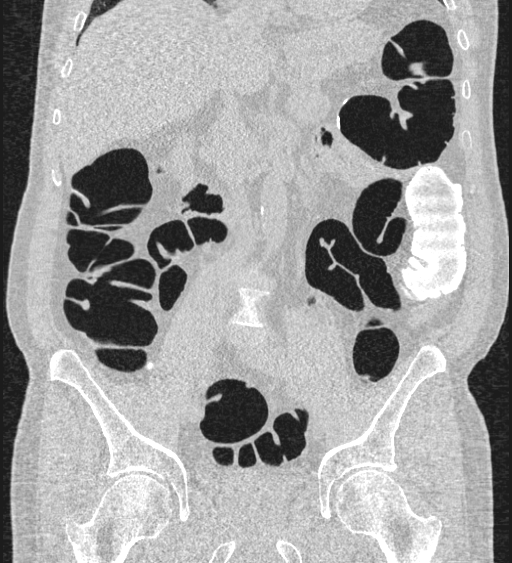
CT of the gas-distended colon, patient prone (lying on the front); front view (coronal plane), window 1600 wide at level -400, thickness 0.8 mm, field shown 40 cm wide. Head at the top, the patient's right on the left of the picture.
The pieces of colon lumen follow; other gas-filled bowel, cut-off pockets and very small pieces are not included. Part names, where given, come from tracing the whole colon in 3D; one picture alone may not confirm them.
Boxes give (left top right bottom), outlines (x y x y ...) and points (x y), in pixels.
The open lumen of the colon shows in 12 places.
| Part | Side | Place | Width | Content |
| --- | --- | --- | --- | --- |
| ascending colon | on the patient's right | (64 259 156 345) | 3.6 cm | gas-filled, no fluid |
| transverse colon near the right colic (hepatic) flexure | on the patient's right | outline (74 229 106 234 108 239 104 243 105 246 113 240 127 242 132 246 132 253 126 258 98 264 90 269 97 260 95 257 90 260 84 270 80 270 68 254 71 245 67 241 67 237 69 231) | 2.3 cm | filled with gas |
| right colic (hepatic) flexure | on the patient's right | (70 148 151 224) | 4.2 cm | gas-filled, no fluid |
| ascending colon | on the patient's right | (97 349 145 371) | 1.7 cm | gas only |
| upper rectum or lowest sigmoid colon | near the midline | (200 379 267 442) | 3.8 cm | filled with gas |
| sigmoid colon | on the patient's right | (213 447 232 464) | 1.2 cm | no fluid |
| sigmoid colon | near the midline | (239 444 255 466) | 1.2 cm | gas only |
| sigmoid colon | near the midline | outline (296 409 301 410 307 416 303 431 304 446 296 457 289 460 283 453 282 460 278 465 263 461 255 441 267 432 271 434 273 443 279 446 281 442 274 429 274 422 284 414 289 414 296 421 299 421) | 2.0 cm | filled with gas |
| transverse colon near the left colic (splenic) flexure | on the patient's left | (339 80 454 168) | 3.8 cm | gas, with bright residue at its wall |
| junction of the sigmoid and descending colon | on the patient's left | (353 328 398 381) | 3.3 cm | gas only |
| left colic (splenic) flexure | on the patient's left | (382 20 452 79) | 3.1 cm | no fluid |
| descending colon | on the patient's left | (401 167 465 299) | 4.1 cm | filled with fluid, tagged (470 HU) |